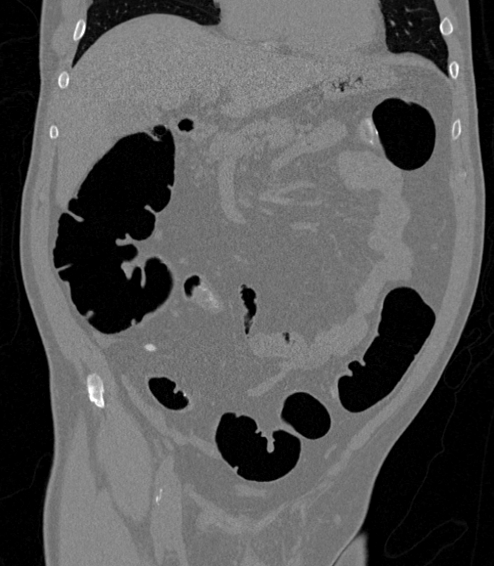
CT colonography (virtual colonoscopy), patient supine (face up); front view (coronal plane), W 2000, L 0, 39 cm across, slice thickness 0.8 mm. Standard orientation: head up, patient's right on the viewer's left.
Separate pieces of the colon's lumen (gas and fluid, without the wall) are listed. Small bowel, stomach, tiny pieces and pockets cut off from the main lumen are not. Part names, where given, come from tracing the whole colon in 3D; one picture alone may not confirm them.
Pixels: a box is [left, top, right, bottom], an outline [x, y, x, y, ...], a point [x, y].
5 separate pieces of colon lumen.
Ascending colon near the right colic (hepatic) flexure, on the patient's right, at outline [159, 126, 170, 132, 174, 148, 169, 199, 158, 211, 143, 206, 154, 216, 144, 239, 125, 232, 114, 243, 136, 250, 119, 266, 128, 280, 138, 267, 143, 289, 147, 261, 154, 258, 165, 265, 170, 288, 140, 320, 132, 317, 128, 327, 105, 333, 89, 321, 92, 309, 78, 310, 70, 282, 59, 274, 72, 264, 55, 266, 59, 220, 62, 214, 84, 220, 69, 203, 120, 139, 144, 133, 161, 141, 162, 135, 154, 134]: 5.2 cm wide, filled with gas. Sigmoid colon, near the midline, at outline [225, 413, 253, 420, 254, 432, 260, 432, 259, 435, 266, 439, 268, 453, 275, 449, 274, 432, 283, 431, 297, 438, 299, 451, 293, 467, 270, 480, 248, 479, 240, 475, 237, 472, 239, 467, 233, 467, 223, 457, 216, 441, 217, 429]: 3.1 cm wide, gas only. Sigmoid colon, on the patient's left, at [282, 393, 329, 438]: 2.8 cm wide, no fluid. Sigmoid colon near the descending colon, on the patient's left, at outline [399, 288, 413, 290, 431, 309, 432, 327, 393, 388, 369, 406, 352, 411, 340, 399, 339, 380, 353, 375, 351, 362, 366, 364, 364, 355, 380, 335, 384, 301]: 3.9 cm wide, gas only. Splenic flexure, on the patient's left, at [373, 98, 434, 169]: 4.3 cm wide, gas, with bright residue at its wall.